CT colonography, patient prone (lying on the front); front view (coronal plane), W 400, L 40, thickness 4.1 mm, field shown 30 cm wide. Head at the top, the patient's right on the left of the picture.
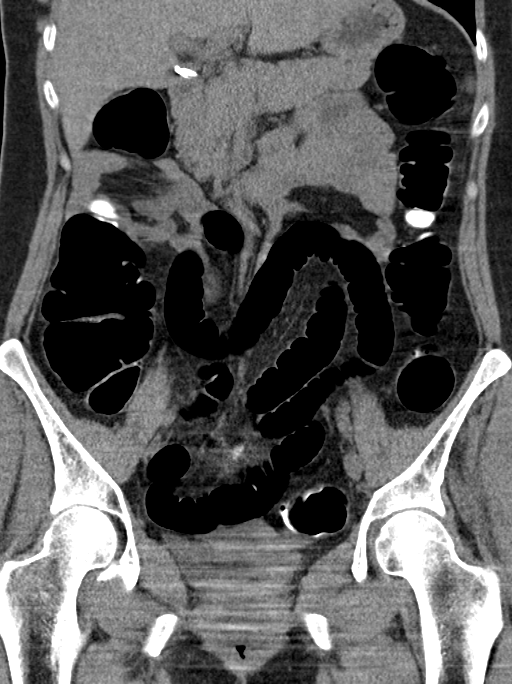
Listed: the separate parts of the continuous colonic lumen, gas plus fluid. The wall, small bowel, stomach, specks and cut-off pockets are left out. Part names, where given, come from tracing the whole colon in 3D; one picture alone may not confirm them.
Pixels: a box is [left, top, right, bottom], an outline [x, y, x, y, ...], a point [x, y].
The open lumen of the colon shows in 8 places.
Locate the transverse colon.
Transverse colon running into the hepatic flexure, on the patient's right, [95, 90, 167, 153], 3.1 cm wide, gas only; on the patient's left, [386, 242, 449, 320], 2.8 cm wide, gas-filled, no fluid; on the patient's left, [401, 134, 450, 209], 2.1 cm wide, gas-filled, no fluid; on the patient's left, [406, 209, 433, 227], 1.0 cm wide, filled with fluid, contrast-tagged, about 1230 HU.
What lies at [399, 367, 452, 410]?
Sigmoid-descending junction, 2.3 cm wide, filled with gas.
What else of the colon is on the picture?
Stretch from the ascending colon to the cecum, on the patient's right, outline [77, 216, 110, 225, 128, 240, 139, 258, 125, 254, 118, 265, 121, 269, 130, 266, 137, 273, 122, 284, 126, 288, 143, 283, 152, 291, 150, 305, 140, 310, 147, 313, 140, 314, 150, 322, 145, 349, 129, 361, 118, 355, 116, 368, 83, 388, 72, 387, 53, 368, 46, 346, 47, 330, 53, 325, 123, 322, 130, 314, 114, 309, 58, 320, 45, 316, 43, 307, 48, 295, 69, 297, 66, 288, 54, 283, 53, 276, 61, 261, 64, 228], 3.5 cm wide, no fluid.
Sigmoid colon, on the patient's left, outline [324, 490, 333, 490, 337, 493, 340, 508, 344, 515, 343, 522, 337, 529, 329, 530, 324, 527, 315, 533, 311, 533, 301, 529, 296, 518, 292, 523, 286, 521, 285, 511, 288, 504, 293, 501, 296, 502, 296, 511, 301, 512, 310, 497, 315, 498], 1.9 cm wide, gas-filled; some tagged residue lies along the wall.
Left colic (splenic) flexure, on the patient's left, [377, 48, 453, 122], 2.4 cm wide, gas only.